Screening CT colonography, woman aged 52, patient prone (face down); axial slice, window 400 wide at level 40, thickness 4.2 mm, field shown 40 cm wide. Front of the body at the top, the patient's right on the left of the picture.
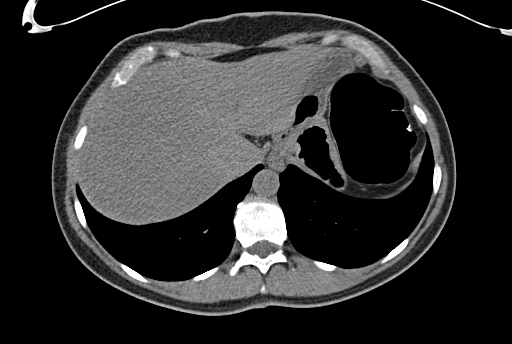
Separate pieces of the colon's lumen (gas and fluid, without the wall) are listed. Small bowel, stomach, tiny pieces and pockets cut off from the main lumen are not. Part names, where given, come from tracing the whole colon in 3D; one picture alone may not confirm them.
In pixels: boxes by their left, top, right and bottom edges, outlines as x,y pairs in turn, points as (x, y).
Level: about 18 cm above the iliac crests. The open lumen of the colon shows in one place.
1. Left colic (splenic) flexure, on the patient's left: (l=331, t=75, r=414, b=182); 5.3 cm wide; gas only.